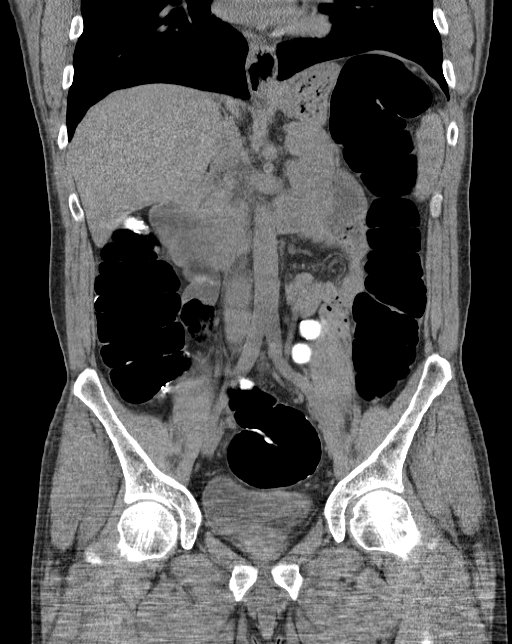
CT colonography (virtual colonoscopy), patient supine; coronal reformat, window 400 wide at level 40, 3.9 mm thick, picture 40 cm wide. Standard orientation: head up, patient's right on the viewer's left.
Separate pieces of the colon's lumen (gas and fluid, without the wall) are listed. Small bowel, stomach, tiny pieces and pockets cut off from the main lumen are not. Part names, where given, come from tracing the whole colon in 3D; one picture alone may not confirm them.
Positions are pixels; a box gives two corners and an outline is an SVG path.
11 separate pieces of colon lumen.
1. Ascending colon near the cecum, on the patient's right: x1=95 y1=230 x2=185 y2=401; 4.6 cm wide; a little fluid, contrast-tagged, about 220 HU, fluid at x1=128 y1=231 x2=149 y2=237.
2. Sigmoid colon near the rectum, near the midline: x1=229 y1=389 x2=319 y2=486; 3.3 cm wide; gas-filled; some tagged residue lies along the wall.
3. Sigmoid colon, on the patient's left: x1=295 y1=347 x2=306 y2=358; 0.8 cm wide; fluid-filled, almost no gas, tagged bright, near 920 HU.
4. Sigmoid colon, on the patient's left: x1=302 y1=323 x2=316 y2=335; 0.9 cm wide; fluid-filled, almost no gas, tagged (1100 HU).
5. Descending colon running into the left colic (splenic) flexure, on the patient's left: x1=330 y1=56 x2=429 y2=171; 3.7 cm wide; gas only.
6. Sigmoid-descending junction, on the patient's left: x1=353 y1=294 x2=416 y2=378; 3.6 cm wide; filled with gas.
7. Sigmoid-descending junction, on the patient's left: x1=358 y1=377 x2=390 y2=395; 1.2 cm wide; no fluid.
8. Descending colon, on the patient's left: x1=363 y1=157 x2=414 y2=195; 2.5 cm wide; gas only.
9. Descending colon, on the patient's left: x1=366 y1=252 x2=425 y2=315; 3.3 cm wide; no fluid.
10. Descending colon, on the patient's left: x1=368 y1=199 x2=417 y2=227; 2.1 cm wide; gas only.
11. Descending colon, on the patient's left: x1=369 y1=229 x2=419 y2=250; 1.7 cm wide; gas only.